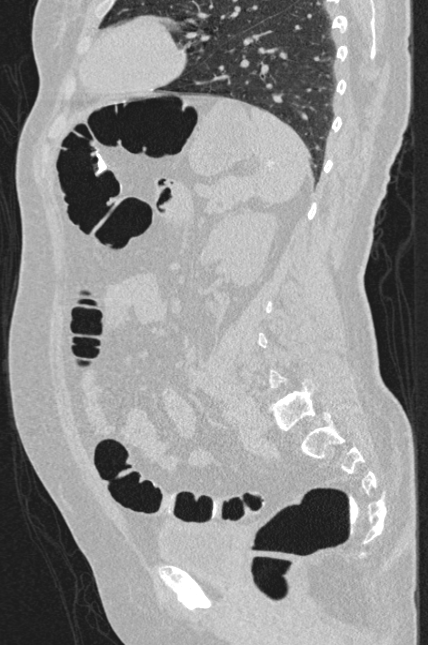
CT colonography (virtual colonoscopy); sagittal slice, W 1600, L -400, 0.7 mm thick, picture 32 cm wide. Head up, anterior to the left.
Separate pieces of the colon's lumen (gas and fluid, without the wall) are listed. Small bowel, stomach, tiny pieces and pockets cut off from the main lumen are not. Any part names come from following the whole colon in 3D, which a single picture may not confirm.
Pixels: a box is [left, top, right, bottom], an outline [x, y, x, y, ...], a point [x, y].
Position: supine, as the fluid layers on the back side.
The plane lies 5 cm left of the midline. 11 separate pieces of colon lumen.
Transverse colon at outline [79, 124, 85, 125, 91, 136, 88, 140, 93, 150, 89, 153, 90, 157, 99, 154, 105, 165, 102, 170, 94, 171, 94, 176, 110, 171, 118, 183, 118, 193, 105, 201, 105, 205, 110, 207, 88, 233, 70, 219, 69, 204, 57, 168, 60, 151, 68, 149, 62, 146, 63, 140, 71, 132, 77, 137, 85, 137, 75, 130]: 3.0 cm wide, a little fluid, tagged (900 HU), up to 8 mm deep, fluid at [95, 155, 105, 171]. Transverse colon at [71, 308, 101, 334]: 1.8 cm wide, no fluid. Transverse colon at [72, 338, 99, 357]: 1.4 cm wide, gas only. Left colic (splenic) flexure running into the transverse colon at [88, 96, 196, 156]: 3.9 cm wide, gas only. Sigmoid colon at outline [108, 439, 116, 441, 124, 448, 127, 453, 124, 464, 130, 466, 119, 470, 114, 478, 120, 479, 135, 471, 139, 476, 137, 481, 139, 483, 149, 481, 161, 494, 155, 511, 134, 510, 122, 505, 112, 495, 109, 490, 110, 481, 100, 475, 95, 464, 97, 446, 101, 441]: 2.3 cm wide, gas only. Transverse colon at outline [127, 198, 135, 198, 148, 205, 151, 210, 150, 223, 142, 233, 131, 236, 120, 248, 113, 248, 112, 243, 103, 243, 96, 236, 96, 233, 114, 210]: 2.7 cm wide, filled with gas. Sigmoid colon at [174, 492, 211, 521]: 1.8 cm wide, gas-filled; some tagged residue lies along the wall. Sigmoid colon at [222, 497, 243, 519]: 1.4 cm wide, no fluid. Sigmoid colon at [244, 493, 260, 509]: 0.9 cm wide, gas only. Rectum at [252, 557, 290, 598]: 2.1 cm wide, gas only. Rectum at [253, 489, 357, 554]: 4.2 cm wide, about 5% fluid, contrast-tagged, about 630 HU, up to 8 mm deep, fluid at [347, 496, 357, 531].